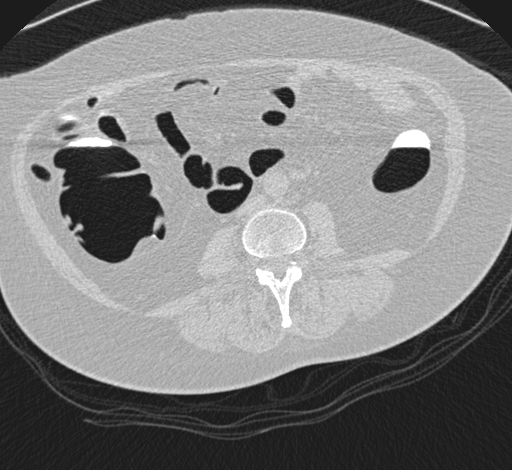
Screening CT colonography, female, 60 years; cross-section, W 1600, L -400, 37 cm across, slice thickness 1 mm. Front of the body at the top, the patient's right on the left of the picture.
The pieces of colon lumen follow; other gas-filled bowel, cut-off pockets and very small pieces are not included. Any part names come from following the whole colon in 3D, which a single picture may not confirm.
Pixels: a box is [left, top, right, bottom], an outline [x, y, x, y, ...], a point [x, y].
The fluid lies against the front wall of the bowel, so the patient is prone (face down).
The slice lies about 4 cm above the top of the iliac crests. The open lumen of the colon shows in 2 places.
| Part | Side | Place | Width | Content |
| --- | --- | --- | --- | --- |
| loop of colon | on the patient's right | outline [85, 138, 108, 140, 109, 149, 118, 147, 134, 157, 138, 167, 99, 177, 147, 175, 151, 186, 148, 195, 157, 201, 162, 212, 155, 215, 152, 232, 139, 238, 130, 254, 118, 261, 107, 261, 90, 253, 77, 233, 84, 229, 83, 224, 77, 222, 70, 229, 72, 219, 62, 213, 60, 197, 71, 185, 63, 185, 66, 169, 57, 166, 54, 158, 59, 151, 70, 149, 71, 143] | 5.0 cm | 5% of it is fluid, contrast-tagged, about 1570 HU, up to 8 mm deep, fluid at [70, 138, 110, 148] |
| loop of colon | on the patient's left | [373, 130, 429, 191] | 2.9 cm | 25% of it is fluid, contrast-tagged, about 890 HU, up to 15 mm deep, fluid at [392, 130, 429, 150] |
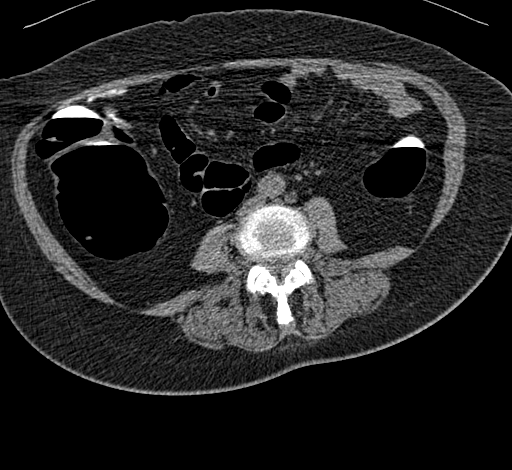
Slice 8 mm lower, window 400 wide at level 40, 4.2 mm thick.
The open lumen of the colon shows in 3 places.
| Part | Side | Place | Width | Content |
| --- | --- | --- | --- | --- |
| loop of colon | on the patient's right | outline [72, 106, 80, 106, 94, 113, 99, 118, 100, 123, 97, 131, 75, 139, 48, 155, 41, 155, 38, 151, 38, 144, 42, 141, 51, 144, 64, 144, 70, 141, 67, 138, 60, 138, 59, 134, 44, 136, 44, 133, 58, 111] | 2.4 cm | about 30% fluid, tagged (860 HU), up to 12 mm deep, fluid at [52, 106, 99, 121] |
| loop of colon | on the patient's right | [53, 139, 166, 257] | 6.2 cm | a little fluid, up to 6 mm deep, fluid at [96, 139, 116, 146] |
| loop of colon | on the patient's left | [365, 138, 423, 195] | 2.9 cm | about 10% fluid, tagged bright, near 840 HU, up to 9 mm deep, fluid at [394, 138, 422, 149] |
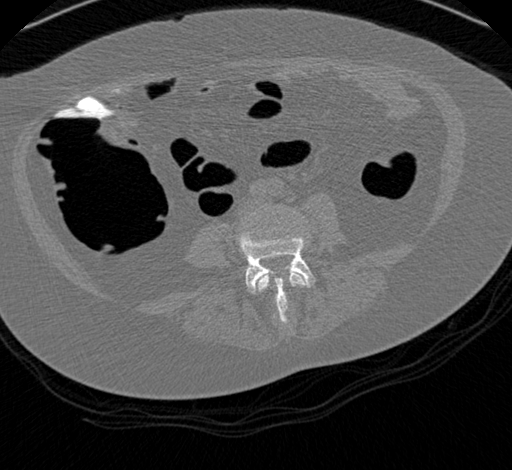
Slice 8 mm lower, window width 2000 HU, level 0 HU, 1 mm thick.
Colon lumen: 2 pieces.
| Part | Side | Place | Width | Content |
| --- | --- | --- | --- | --- |
| loop of colon | on the patient's right | outline [85, 97, 100, 103, 100, 119, 93, 134, 110, 146, 139, 153, 162, 188, 167, 205, 166, 213, 155, 217, 157, 222, 164, 223, 160, 233, 120, 252, 110, 252, 115, 246, 107, 242, 94, 249, 74, 235, 59, 204, 65, 199, 57, 194, 67, 184, 56, 181, 52, 160, 37, 147, 53, 144, 41, 132, 54, 115] | 6.6 cm | about 5% fluid, tagged bright, near 960 HU, up to 17 mm deep, fluid at [53, 97, 100, 120] |
| loop of colon | on the patient's left | [362, 153, 415, 198] | 2.2 cm | gas only |